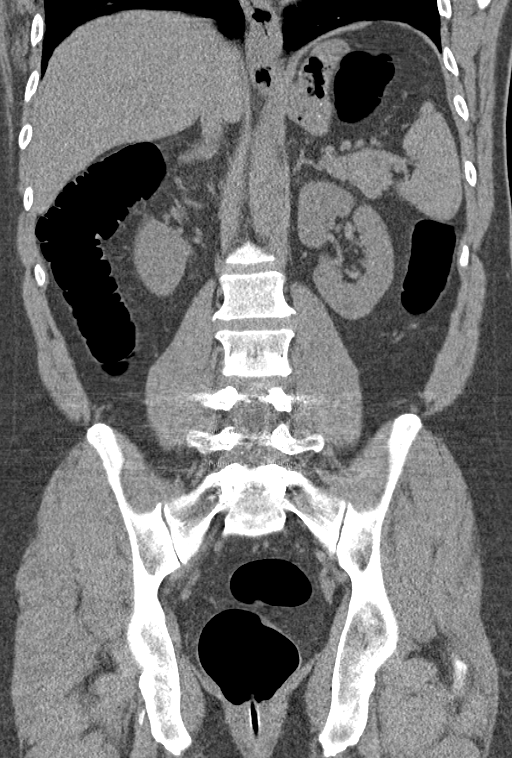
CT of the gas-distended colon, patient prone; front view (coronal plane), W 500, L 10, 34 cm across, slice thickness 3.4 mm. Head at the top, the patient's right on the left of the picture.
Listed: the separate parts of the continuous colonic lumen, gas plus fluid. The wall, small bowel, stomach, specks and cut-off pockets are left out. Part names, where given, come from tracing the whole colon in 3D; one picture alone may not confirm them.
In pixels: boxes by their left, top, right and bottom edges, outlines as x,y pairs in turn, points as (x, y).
5 separate pieces of colon lumen.
| Part | Side | Place | Width | Content |
| --- | --- | --- | --- | --- |
| hepatic flexure running into the ascending colon | on the patient's right | outline (137,144,158,151,158,179,147,195,125,206,109,235,95,231,92,237,98,242,93,245,100,252,97,260,106,262,105,277,115,286,106,294,118,296,115,305,123,307,125,324,132,327,131,349,105,362,94,355,77,306,65,294,70,289,57,281,45,255,42,244,50,240,36,230,51,208,62,210,56,201,67,186,77,187,93,165) | 3.4 cm | filled with gas |
| rectum | near the midline | (l=199, t=610, r=297, b=702) | 4.8 cm | gas only |
| upper rectum or lowest sigmoid colon | near the midline | (l=232, t=560, r=309, b=605) | 2.8 cm | no fluid |
| descending colon running into the left colic (splenic) flexure | on the patient's left | (l=336, t=54, r=392, b=118) | 2.9 cm | gas-filled, no fluid |
| descending colon | on the patient's left | (l=403, t=221, r=453, b=311) | 2.6 cm | no fluid |